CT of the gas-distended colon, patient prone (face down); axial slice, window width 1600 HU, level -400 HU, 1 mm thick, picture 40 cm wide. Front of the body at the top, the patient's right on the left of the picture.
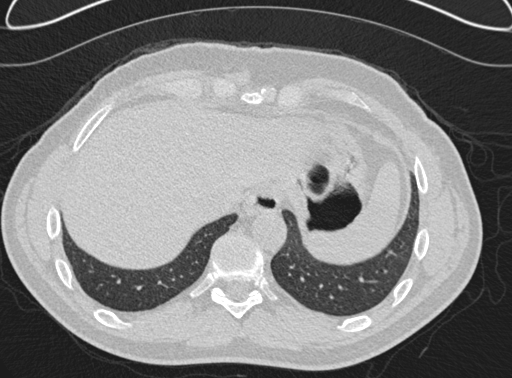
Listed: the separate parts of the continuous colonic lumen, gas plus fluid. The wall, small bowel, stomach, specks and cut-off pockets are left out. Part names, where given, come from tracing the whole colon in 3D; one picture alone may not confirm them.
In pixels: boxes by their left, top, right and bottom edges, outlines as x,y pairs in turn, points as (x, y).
The slice lies about 23 cm above the top of the iliac crests. One piece of colon lumen.
| Part | Side | Place | Width | Content |
| --- | --- | --- | --- | --- |
| left colic (splenic) flexure | on the patient's left | (l=311, t=166, r=327, b=191) | 0.8 cm | filled with gas |